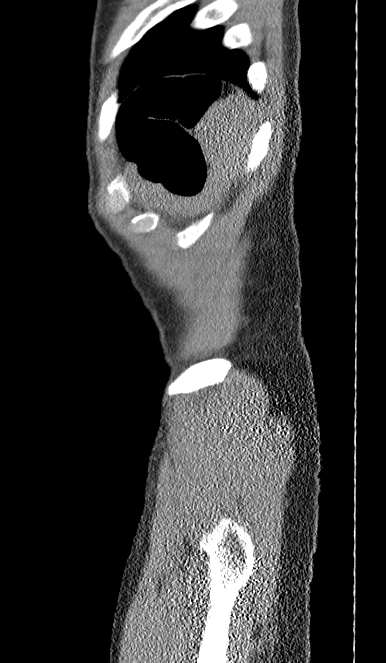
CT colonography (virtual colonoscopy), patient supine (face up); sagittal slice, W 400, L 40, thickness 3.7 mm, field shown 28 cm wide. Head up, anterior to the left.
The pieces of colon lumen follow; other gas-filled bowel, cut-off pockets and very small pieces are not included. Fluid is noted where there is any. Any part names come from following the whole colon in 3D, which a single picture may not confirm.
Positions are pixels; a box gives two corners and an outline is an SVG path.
The plane lies 14 cm left of the midline. The open lumen of the colon shows in one place.
| Part | Place | Width |
| --- | --- | --- |
| descending colon running into the left colic (splenic) flexure | x1=118 y1=78 x2=218 y2=193 | 4.1 cm |